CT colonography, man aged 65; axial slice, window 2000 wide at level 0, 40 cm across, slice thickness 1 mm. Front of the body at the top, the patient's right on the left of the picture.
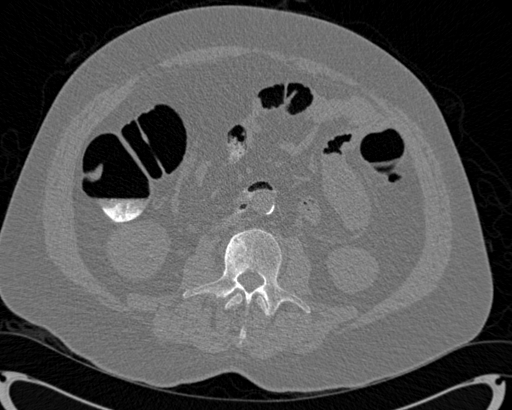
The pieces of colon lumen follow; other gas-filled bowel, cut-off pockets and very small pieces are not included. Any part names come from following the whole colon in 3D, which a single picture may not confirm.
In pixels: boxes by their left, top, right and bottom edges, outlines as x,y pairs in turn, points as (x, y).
Position: supine, as the fluid layers on the posterior side.
The slice lies about 4 cm above the top of the iliac crests. 3 separate pieces of colon lumen.
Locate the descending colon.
On the patient's left, (l=361, t=129, r=403, b=161), 2.2 cm wide, no fluid.
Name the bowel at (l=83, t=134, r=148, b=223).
Ascending colon, 4.0 cm wide, 25% of it is fluid, tagged (580 HU), up to 22 mm deep, fluid at (l=92, t=196, r=147, b=223).
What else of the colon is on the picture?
Ascending colon near the cecum, on the patient's right, outline (159,105,172,109,180,119,185,131,185,146,181,160,169,173,154,154,161,173,159,177,153,177,123,135,122,129,134,121,142,140,149,147,148,136,138,118), 2.9 cm wide, no fluid.